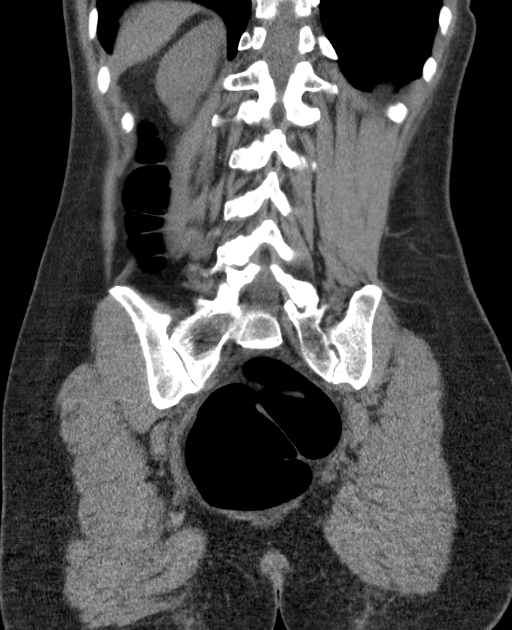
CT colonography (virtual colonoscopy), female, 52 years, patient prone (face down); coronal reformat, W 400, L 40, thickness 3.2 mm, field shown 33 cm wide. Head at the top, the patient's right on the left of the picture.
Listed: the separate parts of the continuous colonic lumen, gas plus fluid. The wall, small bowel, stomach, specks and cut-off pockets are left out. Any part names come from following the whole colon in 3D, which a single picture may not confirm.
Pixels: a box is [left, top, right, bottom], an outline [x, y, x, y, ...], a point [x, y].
5 separate pieces of colon lumen.
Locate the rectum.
Near the midline, [187, 386, 308, 507], 6.0 cm wide, filled with gas.
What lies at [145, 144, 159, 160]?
Ascending colon near the right colic (hepatic) flexure, 0.9 cm wide, gas only.
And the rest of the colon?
Ascending colon, on the patient's right, [127, 167, 164, 212], 2.2 cm wide, gas only.
Ascending colon, on the patient's right, [132, 215, 154, 229], 0.8 cm wide, gas-filled, no fluid.
Sigmoid colon near the rectum, on the patient's left, outline [261, 361, 282, 366, 299, 376, 333, 407, 339, 430, 336, 441, 326, 453, 321, 456, 305, 455, 267, 409, 262, 399, 265, 395, 293, 403, 305, 401, 310, 395, 301, 386, 262, 379, 252, 369], 3.2 cm wide, filled with gas.